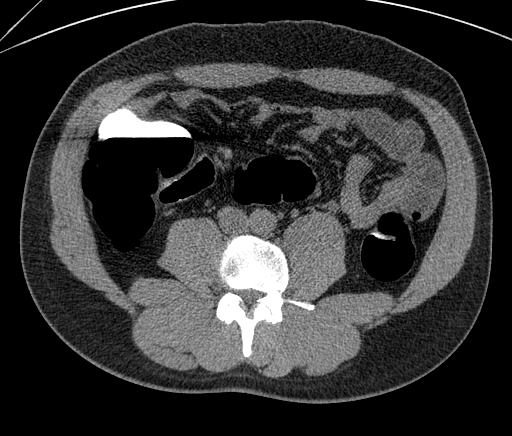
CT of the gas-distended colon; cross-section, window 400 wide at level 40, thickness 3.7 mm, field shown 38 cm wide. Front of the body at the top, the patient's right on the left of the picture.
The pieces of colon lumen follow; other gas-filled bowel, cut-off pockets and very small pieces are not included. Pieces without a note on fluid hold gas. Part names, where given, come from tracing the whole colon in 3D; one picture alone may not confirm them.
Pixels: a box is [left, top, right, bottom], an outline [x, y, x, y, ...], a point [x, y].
Position: prone (lying on the front), as the fluid layers on the front side.
Height: about 2 cm above the iliac crests. The open lumen of the colon shows in 3 places.
1. Ascending colon near the cecum, on the patient's right: outline [120, 110, 144, 122, 181, 127, 189, 135, 187, 140, 192, 147, 187, 161, 171, 175, 164, 175, 158, 164, 151, 168, 156, 184, 154, 190, 146, 193, 152, 204, 149, 226, 137, 236, 111, 237, 95, 215, 94, 200, 86, 193, 84, 169, 87, 164, 95, 170, 101, 167, 91, 150, 96, 143, 105, 143, 101, 140, 103, 120]; 4.3 cm wide; fluid fills about 20%, tagged bright, near 720 HU, up to 25 mm deep, fluid at [101, 110, 189, 142].
2. Sigmoid colon, near the midline: [236, 157, 312, 202]; 2.9 cm wide.
3. Descending colon, on the patient's left: outline [389, 215, 397, 216, 401, 225, 405, 227, 413, 255, 405, 271, 394, 278, 382, 279, 374, 276, 366, 268, 362, 254, 369, 236, 381, 242, 396, 244, 402, 241, 400, 234, 380, 227, 384, 217]; 2.7 cm wide.
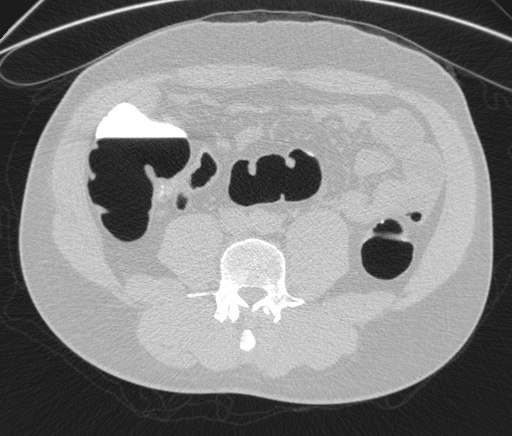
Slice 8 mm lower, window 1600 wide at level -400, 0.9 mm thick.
The open lumen of the colon shows in 4 places.
1. Stretch from the ascending colon to the cecum, on the patient's right: outline [120, 103, 131, 104, 152, 121, 180, 129, 188, 147, 187, 160, 171, 176, 158, 176, 152, 165, 143, 165, 151, 185, 150, 206, 145, 229, 130, 240, 115, 236, 106, 227, 102, 215, 110, 211, 93, 201, 88, 185, 96, 178, 90, 154, 99, 147, 99, 125]; 4.3 cm wide; about 25% fluid, tagged (760 HU), up to 28 mm deep, fluid at [98, 103, 185, 140].
2. Sigmoid colon, near the midline: [229, 150, 320, 205]; 2.5 cm wide.
3. Descending colon, on the patient's left: [362, 237, 412, 278]; 2.9 cm wide.
4. Descending colon near the sigmoid colon, on the patient's left: [374, 220, 400, 232]; 0.9 cm wide.
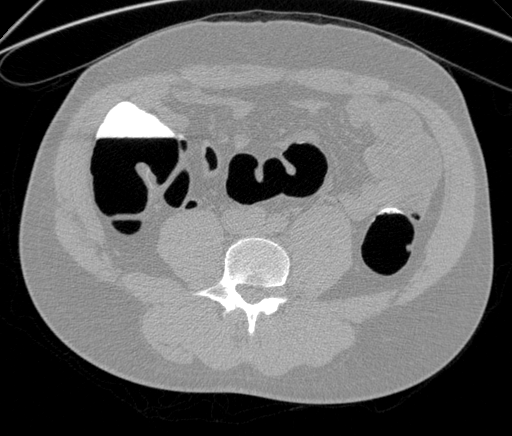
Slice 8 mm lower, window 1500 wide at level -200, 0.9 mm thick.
5 separate pieces of colon lumen.
1. Stretch from the ascending colon to the cecum, on the patient's right: outline [123, 103, 131, 103, 154, 116, 174, 134, 181, 135, 185, 146, 181, 138, 175, 138, 177, 160, 161, 183, 150, 165, 137, 161, 133, 168, 146, 190, 143, 209, 107, 214, 96, 202, 92, 157, 107, 114]; 4.2 cm wide; fluid fills about 30%, tagged (790 HU), up to 28 mm deep, fluid at [97, 103, 181, 139].
2. Ascending colon, on the patient's right: [113, 221, 139, 233]; 1.0 cm wide.
3. Upper cecum or lowest ascending colon, on the patient's right: outline [182, 172, 187, 174, 188, 178, 186, 193, 180, 204, 178, 206, 173, 206, 167, 202, 164, 195, 168, 188]; 1.4 cm wide.
4. Sigmoid colon, near the midline: outline [293, 144, 313, 146, 325, 160, 322, 181, 312, 193, 297, 196, 281, 191, 251, 203, 243, 203, 230, 196, 226, 185, 230, 163, 236, 155, 253, 157, 256, 161, 253, 177, 262, 183, 264, 166, 270, 159, 278, 160, 288, 175, 296, 174, 297, 168, 283, 154]; 2.2 cm wide.
5. Descending colon near the sigmoid colon, on the patient's left: [362, 207, 413, 274]; 3.1 cm wide; about 5% fluid, tagged (460 HU), up to 7 mm deep, fluid at [378, 207, 402, 215].